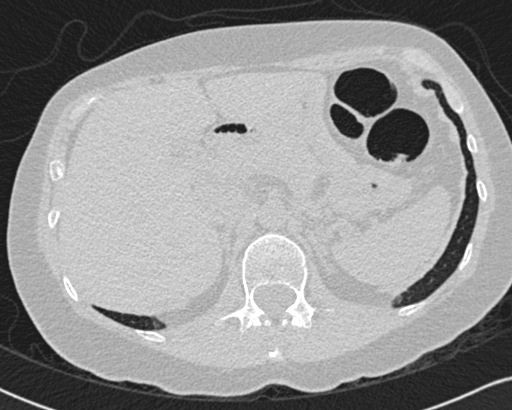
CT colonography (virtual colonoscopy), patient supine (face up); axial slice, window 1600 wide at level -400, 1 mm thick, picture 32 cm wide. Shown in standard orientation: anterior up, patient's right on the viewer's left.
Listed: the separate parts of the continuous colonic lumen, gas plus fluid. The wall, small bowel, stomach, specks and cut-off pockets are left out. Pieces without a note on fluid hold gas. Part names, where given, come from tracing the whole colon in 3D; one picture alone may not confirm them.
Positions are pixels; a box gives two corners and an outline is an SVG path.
The slice lies about 11 cm above the iliac crests. Colon lumen: 3 pieces.
Left colic (splenic) flexure, on the patient's left, at outline M334 104L346 110L355 118V120L358 123L361 124L362 130L358 136H348L340 131L331 116V108Z: 1.2 cm wide. Transverse colon near the left colic (splenic) flexure, on the patient's left, at x1=335 y1=68 x2=395 y2=116: 2.7 cm wide. Left colic (splenic) flexure, on the patient's left, at x1=367 y1=109 x2=428 y2=160: 2.7 cm wide.